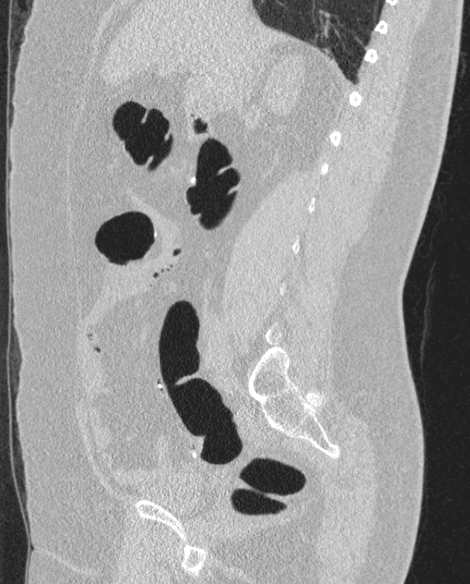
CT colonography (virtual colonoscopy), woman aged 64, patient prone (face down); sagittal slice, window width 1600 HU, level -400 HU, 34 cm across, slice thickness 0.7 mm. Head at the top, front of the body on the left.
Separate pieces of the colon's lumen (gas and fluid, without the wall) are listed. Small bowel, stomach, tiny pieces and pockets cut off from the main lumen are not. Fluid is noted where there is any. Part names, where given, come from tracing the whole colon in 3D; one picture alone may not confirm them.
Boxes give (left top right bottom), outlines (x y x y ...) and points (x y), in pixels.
The plane lies 3 cm right of the midline. The open lumen of the colon shows in 6 places.
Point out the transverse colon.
(96 212 153 264), 3.3 cm wide; outline (130 101 145 109 139 121 141 124 146 122 149 111 153 109 160 112 168 122 163 141 168 141 171 136 169 150 153 168 150 165 154 155 149 155 144 162 138 164 126 148 126 141 114 128 117 110), 2.5 cm wide; outline (209 139 224 146 230 158 229 164 218 169 215 174 232 169 238 177 226 193 230 195 234 192 226 213 209 228 200 220 201 212 193 213 191 210 187 194 189 188 197 184 191 179 197 174 200 149), 2.6 cm wide, a trace of fluid.
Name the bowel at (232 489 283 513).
Rectum, 1.6 cm wide.
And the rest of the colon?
Sigmoid colon, outline (178 302 188 303 198 320 194 343 198 363 196 371 179 376 171 385 187 384 195 378 207 382 219 394 231 414 241 446 236 456 223 463 202 457 206 435 193 434 187 428 162 374 161 332 168 312), 3.1 cm wide.
Rectum, (241 459 304 494), 2.3 cm wide.